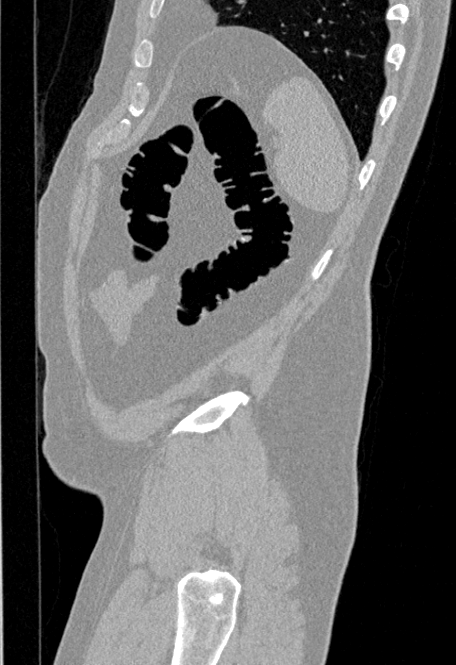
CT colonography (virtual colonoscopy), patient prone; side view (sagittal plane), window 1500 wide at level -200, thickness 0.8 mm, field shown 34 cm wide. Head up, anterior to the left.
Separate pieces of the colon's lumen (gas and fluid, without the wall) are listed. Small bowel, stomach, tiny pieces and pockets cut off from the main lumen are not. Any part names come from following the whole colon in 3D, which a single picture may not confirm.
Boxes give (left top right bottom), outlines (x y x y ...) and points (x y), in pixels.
The plane lies 12 cm left of the midline. The open lumen of the colon shows in 3 places.
| Part | Place | Width | Content |
| --- | --- | --- | --- |
| transverse colon near the splenic flexure | outline (178 126 190 130 192 142 187 152 167 143 176 154 186 157 186 166 177 184 162 184 163 191 169 193 166 216 145 215 156 223 165 221 167 226 165 243 154 250 135 241 129 232 133 209 125 209 121 204 123 190 129 189 123 184 123 176 124 173 130 178 134 176 127 169 136 169 129 165 135 154 145 156 140 150 142 145) | 2.8 cm | filled with gas |
| transverse colon | (134 246 151 260) | 0.8 cm | no fluid |
| descending colon running into the splenic flexure | outline (209 97 220 98 207 112 229 100 246 117 254 147 260 148 253 154 261 153 265 166 249 176 266 174 271 185 259 191 273 193 261 201 278 197 287 206 291 230 282 231 287 241 280 240 287 246 285 258 244 288 227 287 226 298 216 293 214 308 203 305 187 325 178 318 178 311 188 309 181 302 186 270 194 272 204 261 210 270 220 253 229 254 229 247 237 250 237 242 253 237 242 233 251 233 251 227 235 222 236 213 249 212 250 205 227 204 225 190 236 185 223 185 230 177 215 177 221 155 206 147 201 119 195 118 196 102) | 3.6 cm | gas only |